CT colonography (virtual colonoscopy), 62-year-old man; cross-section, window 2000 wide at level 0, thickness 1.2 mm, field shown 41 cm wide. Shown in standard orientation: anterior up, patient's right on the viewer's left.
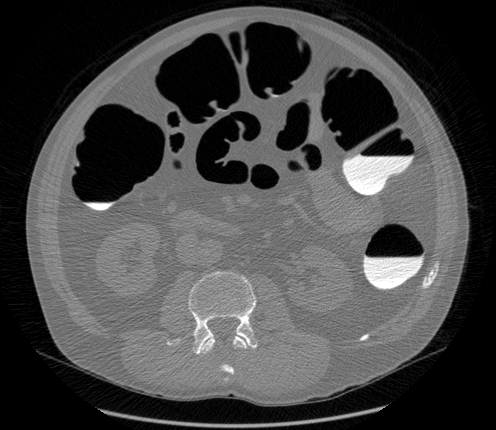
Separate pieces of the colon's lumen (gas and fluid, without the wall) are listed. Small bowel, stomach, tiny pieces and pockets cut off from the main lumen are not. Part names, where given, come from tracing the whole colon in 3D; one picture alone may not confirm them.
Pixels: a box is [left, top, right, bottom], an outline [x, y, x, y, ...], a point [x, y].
Position: supine (lying on the back), as the fluid layers on the back side.
Level: about 8 cm above the top of the iliac crests. The open lumen of the colon shows in 7 places.
Ascending colon near the cecum, on the patient's right, at [72, 104, 164, 210]: 6.1 cm wide, a little fluid, contrast-tagged, about 1050 HU, up to 8 mm deep, fluid at [85, 201, 113, 210]. Transverse colon, near the midline, at [156, 34, 239, 122]: 4.9 cm wide, gas-filled, no fluid. Transverse colon, near the midline, at [230, 33, 240, 61]: 0.8 cm wide, filled with gas. Transverse colon, on the patient's left, at [245, 22, 310, 98]: 4.2 cm wide, no fluid. Transverse colon, on the patient's left, at [322, 68, 397, 149]: 5.0 cm wide, gas-filled, no fluid. Transverse colon, on the patient's left, at outline [396, 129, 399, 130, 401, 141, 407, 139, 411, 143, 413, 151, 410, 162, 401, 172, 390, 176, 377, 193, 373, 195, 360, 193, 356, 189, 357, 155, 361, 155, 372, 144]: 3.2 cm wide, 70% of it is fluid, tagged (890 HU), up to 35 mm deep, fluid at [356, 153, 412, 195]. Descending colon, on the patient's left, at [365, 225, 422, 288]: 4.4 cm wide, 55% of it is fluid, tagged (890 HU), up to 29 mm deep, fluid at [365, 254, 422, 288].